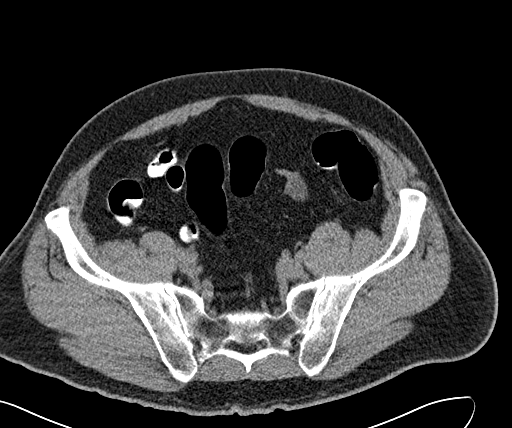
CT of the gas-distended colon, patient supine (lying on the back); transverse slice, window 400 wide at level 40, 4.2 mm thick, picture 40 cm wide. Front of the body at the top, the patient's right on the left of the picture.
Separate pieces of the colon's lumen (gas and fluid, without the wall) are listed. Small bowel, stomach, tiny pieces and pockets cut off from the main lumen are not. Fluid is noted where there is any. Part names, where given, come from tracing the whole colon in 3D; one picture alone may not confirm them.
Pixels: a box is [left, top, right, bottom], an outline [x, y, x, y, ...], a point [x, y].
Level: about 7 cm below the iliac crests. The open lumen of the colon shows in 3 places.
1. Sigmoid colon, on the patient's right: [187, 147, 224, 227]; 2.7 cm wide.
2. Sigmoid colon, near the midline: [230, 138, 263, 194]; 2.5 cm wide.
3. Sigmoid colon, on the patient's left: outline [342, 131, 352, 133, 372, 160, 375, 181, 369, 194, 364, 198, 354, 197, 346, 187, 340, 174, 341, 161, 338, 158, 330, 165, 322, 165, 314, 155, 313, 146, 317, 139, 326, 134]; 2.7 cm wide.